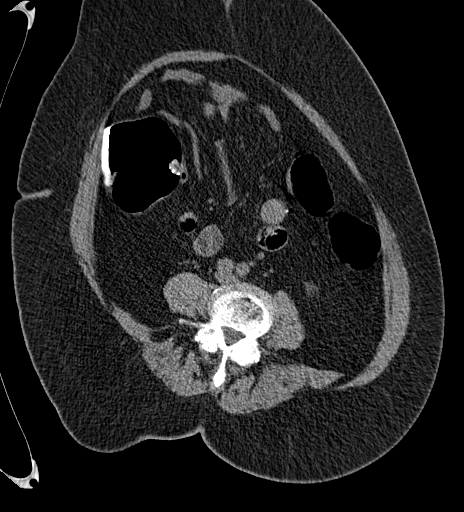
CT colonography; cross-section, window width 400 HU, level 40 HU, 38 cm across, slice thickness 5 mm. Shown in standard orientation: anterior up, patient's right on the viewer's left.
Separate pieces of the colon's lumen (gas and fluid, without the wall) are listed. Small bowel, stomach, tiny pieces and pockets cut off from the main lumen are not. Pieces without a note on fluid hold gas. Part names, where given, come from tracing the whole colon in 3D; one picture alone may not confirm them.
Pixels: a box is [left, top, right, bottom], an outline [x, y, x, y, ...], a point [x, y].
Position: in right lateral decubitus (on the right side), as the fluid layers on the right side.
Level: at the iliac crests. The open lumen of the colon shows in 3 places.
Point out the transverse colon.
On the patient's left, [292, 157, 329, 212], 2.5 cm wide.
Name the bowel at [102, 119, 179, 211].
Cecum, 4.7 cm wide, 5% of it is fluid, tagged (510 HU), up to 7 mm deep, fluid at [102, 128, 110, 182].
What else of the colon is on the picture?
Descending colon near the sigmoid colon, on the patient's left, [332, 218, 379, 260], 2.9 cm wide.
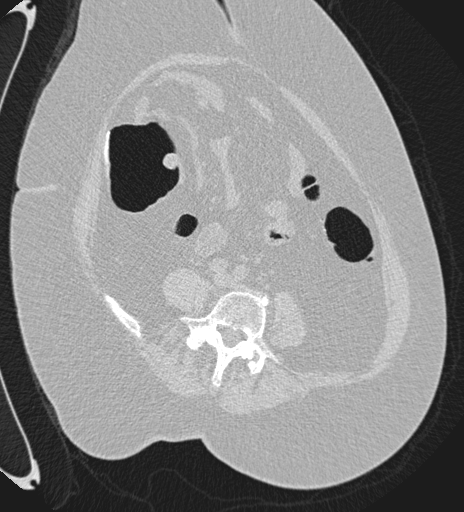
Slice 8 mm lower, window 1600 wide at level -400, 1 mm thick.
4 separate pieces of colon lumen.
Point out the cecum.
On the patient's right, [104, 123, 177, 211], 4.4 cm wide, under 5% fluid, tagged bright, near 370 HU, up to 5 mm deep, fluid at [104, 136, 109, 163].
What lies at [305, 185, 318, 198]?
Transverse colon, 0.8 cm wide.
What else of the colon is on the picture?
Transverse colon, on the patient's left, [303, 177, 314, 186], 0.6 cm wide.
Descending colon near the sigmoid colon, on the patient's left, [325, 207, 372, 261], 2.8 cm wide.
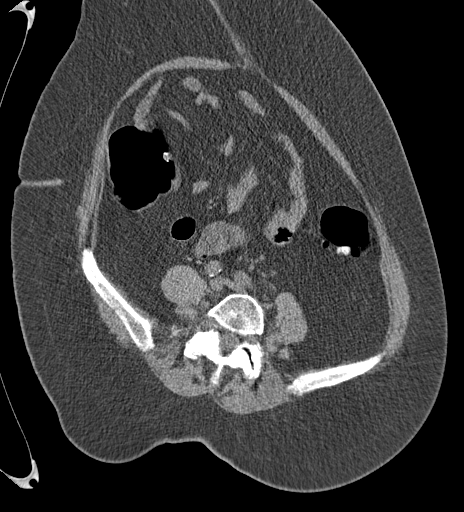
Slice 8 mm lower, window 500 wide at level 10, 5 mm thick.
2 separate pieces of colon lumen.
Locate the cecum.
On the patient's right, [110, 127, 172, 207], 4.2 cm wide, gas-filled; some tagged residue lies along the wall.
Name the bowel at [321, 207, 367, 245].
Descending colon near the sigmoid colon, 2.2 cm wide.